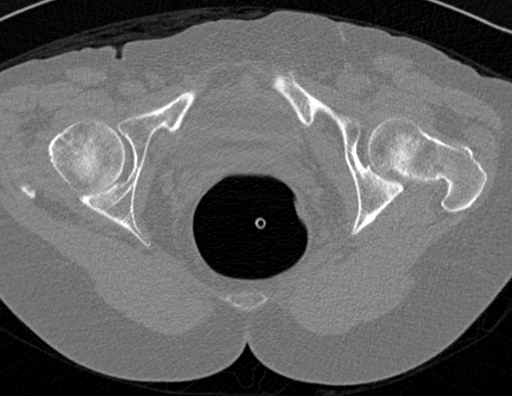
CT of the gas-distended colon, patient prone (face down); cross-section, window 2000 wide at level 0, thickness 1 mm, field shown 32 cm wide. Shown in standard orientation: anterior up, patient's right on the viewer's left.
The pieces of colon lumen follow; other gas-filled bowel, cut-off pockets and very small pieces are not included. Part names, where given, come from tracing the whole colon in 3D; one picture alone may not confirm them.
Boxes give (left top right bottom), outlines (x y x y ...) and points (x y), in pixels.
Height: about 15 cm below the top of the iliac crests. Colon lumen: one piece.
1. Rectum, across the midline: (193 176 306 278); 6.3 cm wide; filled with gas.